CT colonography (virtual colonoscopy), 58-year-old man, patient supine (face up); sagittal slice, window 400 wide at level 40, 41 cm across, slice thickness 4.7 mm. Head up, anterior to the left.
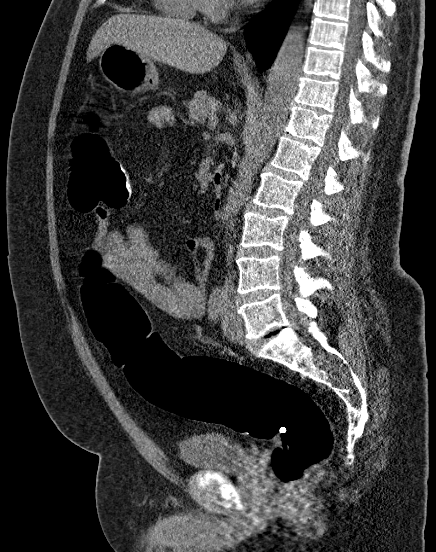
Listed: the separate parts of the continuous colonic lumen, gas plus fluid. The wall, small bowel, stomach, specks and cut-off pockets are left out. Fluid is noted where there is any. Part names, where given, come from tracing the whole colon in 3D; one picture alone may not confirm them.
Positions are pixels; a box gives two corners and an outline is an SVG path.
The plane lies in the midline. The open lumen of the colon shows in 3 places.
1. Transverse colon: x1=69 y1=156 x2=130 y2=208; 3.7 cm wide; a little fluid, up to 6 mm deep, fluid at x1=125 y1=188 x2=130 y2=193.
2. Transverse colon: x1=75 y1=136 x2=105 y2=155; 1.6 cm wide.
3. Stretch from the rectum to the sigmoid colon: outline M99 272L109 278L101 284L120 286L143 311L149 323V331L141 340L143 344L156 334L179 360L207 357L235 363L302 392L326 422L331 435L327 455L303 467L296 478L285 479L274 463L278 449L287 475L291 474L292 445L289 438L283 444L282 433L288 434L285 426L264 438L221 422L180 414L145 397L124 370L129 360L116 363L89 323L82 288Z; 5.8 cm wide; gas-filled; some tagged residue lies along the wall.